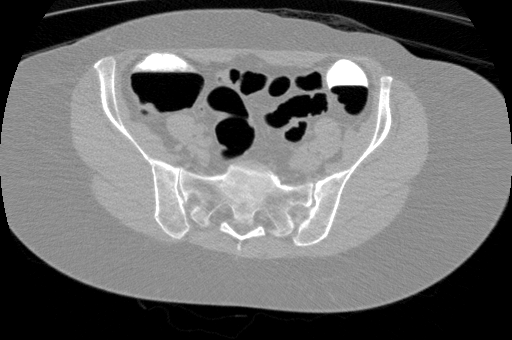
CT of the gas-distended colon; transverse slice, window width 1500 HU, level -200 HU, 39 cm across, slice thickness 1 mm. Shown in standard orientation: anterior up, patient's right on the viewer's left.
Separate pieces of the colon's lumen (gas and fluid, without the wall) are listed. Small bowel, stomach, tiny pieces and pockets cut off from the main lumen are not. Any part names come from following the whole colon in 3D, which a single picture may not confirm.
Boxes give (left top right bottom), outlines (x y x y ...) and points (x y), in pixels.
Position: prone (face down), as the fluid layers on the anterior side.
Level: about 6 cm below the top of the iliac crests. Colon lumen: 3 pieces.
Cecum, on the patient's right, at (131 53 202 111): 4.0 cm wide, 30% of it is fluid, tagged bright, near 920 HU, up to 17 mm deep, fluid at (132 53 197 74). Sigmoid colon, near the midline, at outline (220 87 228 88 237 94 247 114 243 119 253 131 253 137 248 147 241 153 231 156 224 154 228 148 219 141 216 128 220 122 236 115 215 109 208 101 212 91): 2.4 cm wide, filled with gas. Sigmoid-descending junction, on the patient's left, at (331 60 367 113): 2.6 cm wide, 55% of it is fluid, tagged (1190 HU), up to 22 mm deep, fluid at (331 60 367 88).
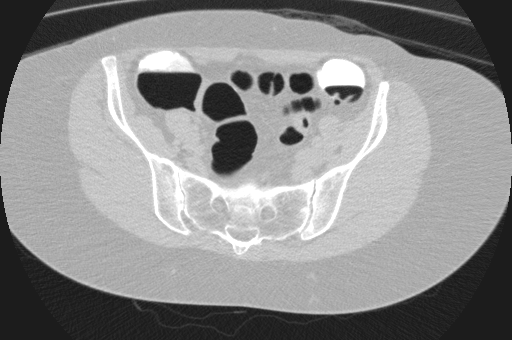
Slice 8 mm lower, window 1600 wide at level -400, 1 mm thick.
Colon lumen: 4 pieces.
Cecum, on the patient's right, at (138 51 200 110): 4.3 cm wide, fluid fills about 35%, tagged bright, near 630 HU, up to 18 mm deep, fluid at (138 51 196 74). Sigmoid colon, near the midline, at (203 83 244 119): 2.6 cm wide, gas only. Sigmoid colon near the rectum, near the midline, at (212 121 256 172): 2.7 cm wide, gas only. Sigmoid-descending junction, on the patient's left, at (324 60 362 98): 2.5 cm wide, 80% of it is fluid, tagged bright, near 1190 HU, up to 22 mm deep, fluid at (324 60 362 87).
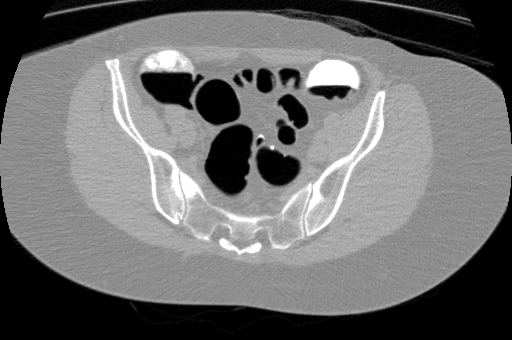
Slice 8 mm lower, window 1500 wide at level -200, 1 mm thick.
Colon lumen: 5 pieces.
Cecum, on the patient's right, at outline (163 50 177 51 190 61 193 67 190 79 193 83 198 75 201 77 187 99 190 108 157 99 143 84 141 66 151 54): 3.7 cm wide, about 45% fluid, tagged (560 HU), up to 20 mm deep, fluid at (140 50 193 75). Sigmoid colon, on the patient's right, at (196 80 238 123): 3.1 cm wide, gas only. Sigmoid colon near the rectum, near the midline, at (205 125 251 193): 3.1 cm wide, no fluid. Sigmoid colon, near the midline, at (257 149 298 184): 2.2 cm wide, gas only. Sigmoid colon near the descending colon, on the patient's left, at (307 60 352 97): 2.7 cm wide, about 80% fluid, contrast-tagged, about 1190 HU, up to 22 mm deep, fluid at (307 60 352 87).